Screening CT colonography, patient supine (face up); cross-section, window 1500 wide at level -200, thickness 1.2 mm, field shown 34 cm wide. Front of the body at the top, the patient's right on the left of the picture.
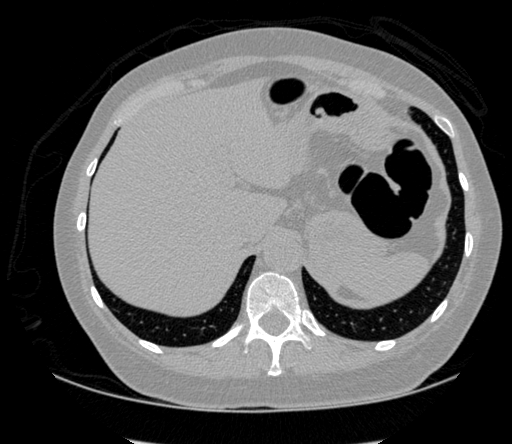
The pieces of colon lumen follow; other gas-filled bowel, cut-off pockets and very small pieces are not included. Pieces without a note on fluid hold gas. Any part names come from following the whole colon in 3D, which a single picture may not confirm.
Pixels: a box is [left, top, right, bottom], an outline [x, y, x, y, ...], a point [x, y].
Level: about 16 cm above the iliac crests. 3 separate pieces of colon lumen.
| Part | Side | Place | Width |
| --- | --- | --- | --- |
| transverse colon | near the midline | [270, 79, 303, 103] | 1.5 cm |
| descending colon near the splenic flexure | on the patient's left | outline [353, 165, 359, 167, 362, 170, 362, 172, 350, 191, 345, 192, 340, 186, 339, 179, 344, 170, 349, 166] | 1.1 cm |
| splenic flexure | on the patient's left | outline [401, 140, 411, 143, 403, 148, 405, 150, 417, 150, 424, 158, 430, 170, 430, 185, 425, 191, 427, 197, 420, 214, 408, 217, 408, 230, 400, 236, 385, 237, 366, 225, 352, 203, 352, 195, 369, 173, 382, 177, 394, 195, 400, 194, 402, 188, 389, 176, 385, 163] | 2.9 cm |